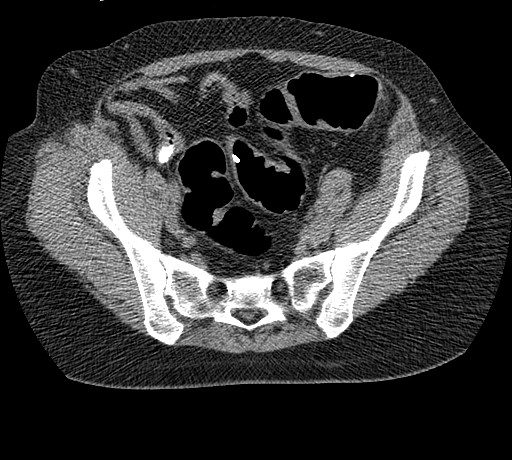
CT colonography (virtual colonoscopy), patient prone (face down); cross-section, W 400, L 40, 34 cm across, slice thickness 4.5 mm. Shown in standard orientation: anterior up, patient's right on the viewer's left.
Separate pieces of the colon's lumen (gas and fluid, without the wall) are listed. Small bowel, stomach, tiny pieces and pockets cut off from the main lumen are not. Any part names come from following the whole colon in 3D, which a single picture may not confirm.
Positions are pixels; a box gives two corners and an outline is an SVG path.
Level: about 5 cm below the top of the iliac crests. 5 separate pieces of colon lumen.
Sigmoid colon, on the patient's right, at outline M205 142L212 143L219 149L224 168L220 170L211 167L207 171L208 176L215 182L224 180L231 196L225 203L216 205L211 210L210 223L202 228L186 219V198L192 196L194 191L192 186L183 180L180 168L188 152Z: 1.9 cm wide, no fluid. Sigmoid colon, near the midline, at x1=215 y1=209 x2=255 y2=247: 1.8 cm wide, gas-filled, no fluid. Sigmoid colon, near the midline, at outline M236 143L248 150L254 159H262L261 166L265 170L272 168L275 173L288 176L296 171L299 173L303 187L298 193V201L294 207H284L281 211L273 210L261 199L250 195L240 179L238 163L241 160L234 150Z: 2.3 cm wide, gas, with bright residue at its wall. Sigmoid colon, near the midline, at x1=263 y1=91 x2=288 y2=121: 1.3 cm wide, gas-filled, no fluid. Sigmoid colon near the descending colon, on the patient's left, at x1=290 y1=75 x2=375 y2=127: 3.1 cm wide, no fluid.